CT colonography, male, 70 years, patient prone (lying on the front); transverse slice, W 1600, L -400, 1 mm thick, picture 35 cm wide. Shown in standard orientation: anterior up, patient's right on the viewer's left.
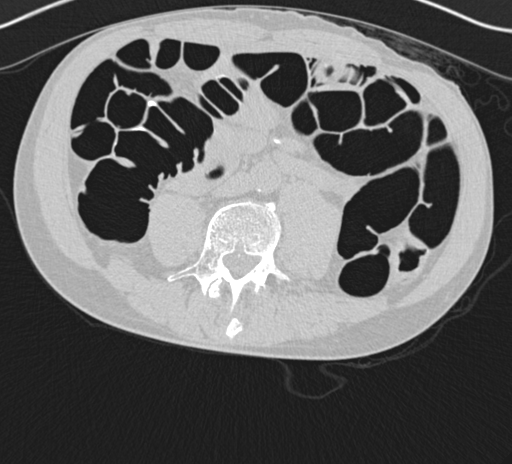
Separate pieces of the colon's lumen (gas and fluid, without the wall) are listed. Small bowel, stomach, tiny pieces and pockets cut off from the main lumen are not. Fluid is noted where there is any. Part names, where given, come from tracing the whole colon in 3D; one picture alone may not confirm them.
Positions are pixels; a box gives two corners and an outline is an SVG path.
The slice lies about 1 cm above the top of the iliac crests. 5 separate pieces of colon lumen.
Stretch from the ascending colon to the cecum, on the patient's right, at outline M178 98L192 104L211 121L212 131L203 142L201 160L195 146L189 169L183 171L181 160L175 164L173 176L169 172L164 178L161 171L156 186L147 185L152 197L138 198L149 210L144 233L137 240L107 239L92 232L79 213L78 200L80 193L87 192L90 173L105 159L129 169L136 166L131 159L116 154L119 132H145L161 147L170 146L144 126L151 107L157 108L184 135V129L158 103H171Z: 4.0 cm wide, gas, with bright residue at its wall. Cecum, near the midline, at x1=201 y1=97 x2=220 y2=117: 0.4 cm wide. Cecum, near the midline, at outline M209 81H215L237 103V109L234 112L230 114L224 112L206 96L202 87Z: 1.1 cm wide. Cecum, near the midline, at x1=220 y1=78 x2=241 y2=99: 0.5 cm wide. Descending colon, on the patient's left, at x1=399 y1=249 x2=423 y2=270: 1.2 cm wide.